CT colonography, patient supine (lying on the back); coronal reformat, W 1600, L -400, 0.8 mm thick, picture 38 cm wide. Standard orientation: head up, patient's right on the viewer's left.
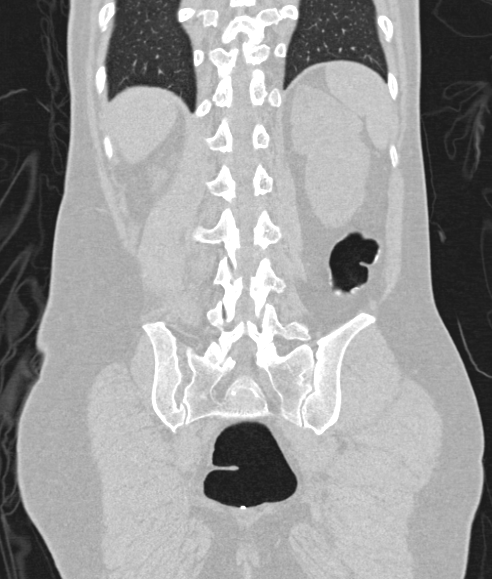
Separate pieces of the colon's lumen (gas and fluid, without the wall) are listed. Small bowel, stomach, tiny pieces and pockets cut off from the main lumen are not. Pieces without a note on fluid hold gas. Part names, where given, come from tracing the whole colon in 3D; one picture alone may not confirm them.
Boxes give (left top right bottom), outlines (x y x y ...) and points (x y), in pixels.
Colon lumen: 2 pieces.
| Part | Side | Place | Width | Content |
| --- | --- | --- | --- | --- |
| rectum | near the midline | (204 422 296 506) | 4.0 cm | gas |
| descending colon | on the patient's left | (330 234 377 290) | 2.3 cm | almost all gas |